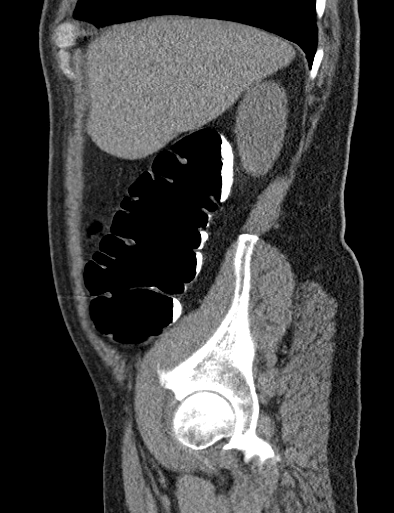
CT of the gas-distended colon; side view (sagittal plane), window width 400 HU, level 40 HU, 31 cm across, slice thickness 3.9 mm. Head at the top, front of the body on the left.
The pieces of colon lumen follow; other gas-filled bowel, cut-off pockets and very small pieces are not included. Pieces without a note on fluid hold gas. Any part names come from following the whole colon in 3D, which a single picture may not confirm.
Boxes give (left top right bottom), outlines (x y x y ...) and points (x y), in pixels.
Patient supine (face up): fluid settles along the back wall.
The plane lies 9 cm right of the midline. The open lumen of the colon shows in one place.
1. Stretch from the hepatic flexure to the cecum: outline (208 130 229 144 232 175 223 200 213 193 203 197 213 210 195 206 206 216 205 224 194 228 206 232 203 246 189 249 201 254 199 271 179 281 179 292 142 283 124 288 175 298 180 309 156 333 132 341 118 338 95 321 93 302 113 293 91 291 87 265 108 268 96 253 117 260 101 248 108 237 128 248 137 245 112 230 118 212 132 213 122 206 124 200 141 200 129 189 145 173 153 182 159 178 172 185 172 176 153 169 155 160 166 154 187 167 188 159 174 146); 5.0 cm wide; 5% of it is fluid, contrast-tagged, about 640 HU, up to 11 mm deep, fluid at (219 137 232 200), (197 231 206 247), (194 253 201 271) and (170 299 180 321).